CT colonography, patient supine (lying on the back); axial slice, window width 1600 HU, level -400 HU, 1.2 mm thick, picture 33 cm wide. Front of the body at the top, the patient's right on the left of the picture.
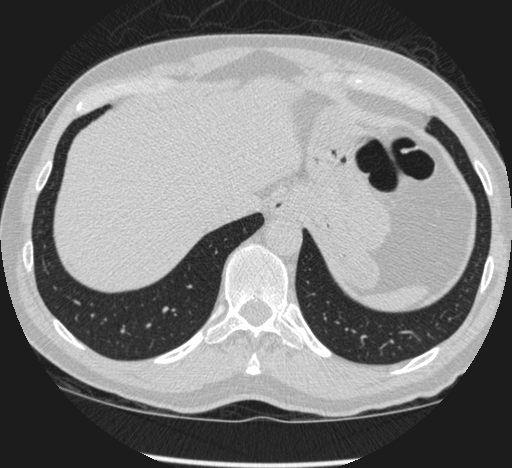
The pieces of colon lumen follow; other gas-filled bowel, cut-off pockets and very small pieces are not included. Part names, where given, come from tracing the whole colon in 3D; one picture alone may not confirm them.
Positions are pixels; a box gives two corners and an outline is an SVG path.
Level: about 18 cm above the iliac crests. The open lumen of the colon shows in 2 places.
1. Left colic (splenic) flexure, on the patient's left: outline M373 140H376L381 145L395 168L396 184L392 189L382 190L377 188L370 182L369 177L371 173L359 167L356 158L358 151Z; 1.8 cm wide; gas-filled, no fluid.
2. Descending colon running into the left colic (splenic) flexure, on the patient's left: outline M402 138H406L414 144L408 147H401L399 149L401 154L403 155L419 150L431 159L433 166L428 176L424 178H416L405 173L396 164L392 146L395 141Z; 1.7 cm wide; no fluid.